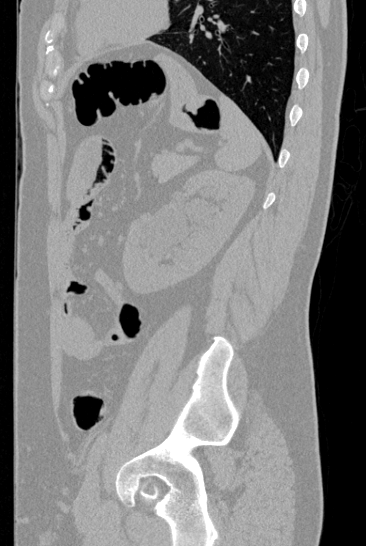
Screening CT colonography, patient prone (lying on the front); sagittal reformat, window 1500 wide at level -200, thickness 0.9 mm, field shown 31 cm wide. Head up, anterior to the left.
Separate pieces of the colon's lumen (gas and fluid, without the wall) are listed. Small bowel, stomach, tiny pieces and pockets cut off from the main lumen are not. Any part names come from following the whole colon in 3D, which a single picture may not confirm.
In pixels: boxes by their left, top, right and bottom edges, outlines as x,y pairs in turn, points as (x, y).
The plane lies 7 cm left of the midline. Colon lumen: 2 pieces.
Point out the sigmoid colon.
(l=74, t=397, r=102, b=428), 2.1 cm wide, gas only.
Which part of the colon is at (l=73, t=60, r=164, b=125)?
Splenic flexure running into the transverse colon, 2.8 cm wide, gas only.